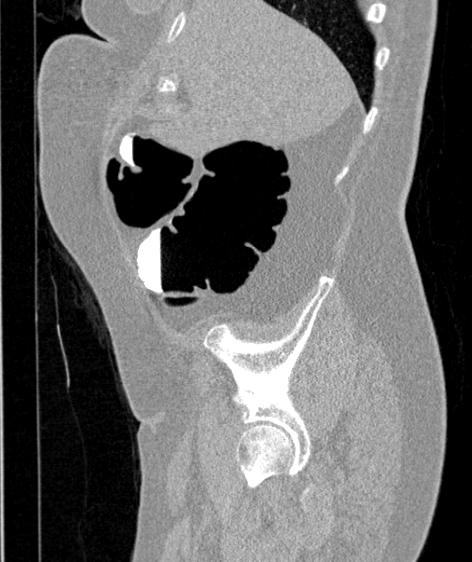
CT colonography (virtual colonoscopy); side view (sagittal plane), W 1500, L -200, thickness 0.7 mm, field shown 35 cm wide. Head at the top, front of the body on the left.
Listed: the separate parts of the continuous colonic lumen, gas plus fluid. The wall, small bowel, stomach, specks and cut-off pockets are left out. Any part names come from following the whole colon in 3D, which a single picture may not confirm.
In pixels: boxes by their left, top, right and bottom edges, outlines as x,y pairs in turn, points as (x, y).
Patient prone (face down): fluid settles along the anterior wall.
The plane lies 10 cm right of the midline. Colon lumen: 3 pieces.
Colon at (l=107, t=134, r=192, b=227): 3.8 cm wide, fluid fills about 5%, tagged bright, near 880 HU, up to 14 mm deep, fluid at (l=119, t=134, r=137, b=165). Colon at outline (239,141,258,142,282,151,285,157,287,167,279,174,289,179,289,187,276,199,284,200,286,209,281,220,271,227,275,233,273,243,264,251,248,241,243,243,258,259,243,283,232,291,214,290,208,277,204,278,204,288,195,284,191,291,148,288,138,274,139,246,157,229,166,227,173,234,178,232,172,222,174,217,185,215,184,206,203,176,216,175,205,166,204,157): 5.5 cm wide, about 10% fluid, tagged (1380 HU), up to 20 mm deep, fluid at (l=137, t=229, r=163, b=291). Colon at (l=166, t=298, r=194, b=304): 0.5 cm wide, filled with gas.